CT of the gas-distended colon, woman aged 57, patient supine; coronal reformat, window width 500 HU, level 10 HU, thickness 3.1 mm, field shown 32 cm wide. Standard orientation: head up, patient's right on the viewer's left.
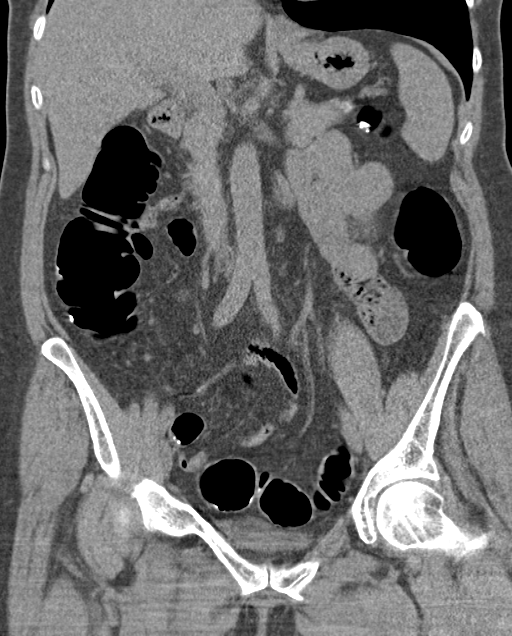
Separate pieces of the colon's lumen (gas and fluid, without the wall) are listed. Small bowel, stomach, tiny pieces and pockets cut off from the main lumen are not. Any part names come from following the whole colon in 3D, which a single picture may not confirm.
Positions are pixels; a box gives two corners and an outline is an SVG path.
The open lumen of the colon shows in 7 places.
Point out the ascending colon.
Ascending colon near the cecum, on the patient's right, x1=58 y1=219 x2=138 y2=330, 3.6 cm wide, gas only; hepatic flexure running into the ascending colon, on the patient's right, outline M125 127L137 132L146 150L158 160L147 161L157 176L152 179L153 190L143 192L145 199L134 201L141 209L133 217L92 205L83 195L96 161L106 147L104 139L115 129Z, 3.5 cm wide, gas-filled, no fluid; on the patient's right, x1=83 y1=210 x2=118 y2=226, 0.3 cm wide, gas only.
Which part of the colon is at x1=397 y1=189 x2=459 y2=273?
Descending colon, 3.4 cm wide, no fluid.
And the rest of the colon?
Sigmoid colon, near the midline, x1=202 y1=461 x2=253 y2=508, 2.8 cm wide, filled with gas.
Sigmoid colon, near the midline, x1=261 y1=481 x2=309 y2=524, 2.2 cm wide, filled with gas.
Sigmoid colon, on the patient's left, x1=327 y1=457 x2=349 y2=476, 1.0 cm wide, gas-filled, no fluid.